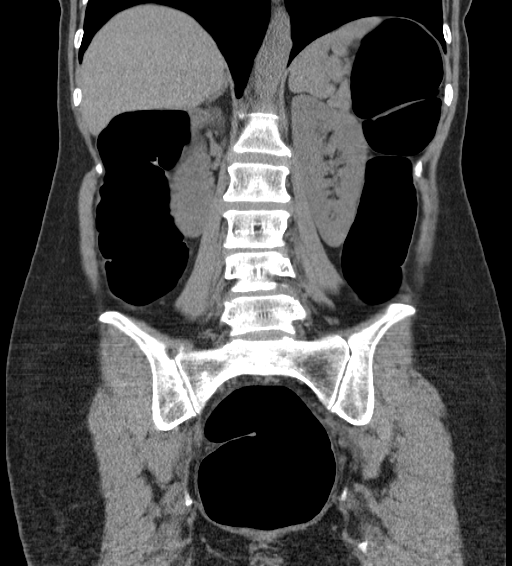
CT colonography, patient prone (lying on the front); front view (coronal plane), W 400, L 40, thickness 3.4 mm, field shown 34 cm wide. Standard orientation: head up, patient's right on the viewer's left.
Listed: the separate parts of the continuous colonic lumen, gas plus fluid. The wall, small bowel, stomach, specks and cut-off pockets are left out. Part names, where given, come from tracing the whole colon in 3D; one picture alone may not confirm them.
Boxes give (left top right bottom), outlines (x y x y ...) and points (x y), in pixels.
5 separate pieces of colon lumen.
Hepatic flexure running into the ascending colon, on the patient's right, at (98 112 186 304): 4.7 cm wide, no fluid. Rectum near the sigmoid colon, across the midline, at (199 387 334 527): 6.4 cm wide, no fluid. Descending colon, on the patient's left, at (343 158 415 299): 3.9 cm wide, gas only. Descending colon near the left colic (splenic) flexure, on the patient's left, at (352 20 441 115): 5.0 cm wide, gas only. Descending colon, on the patient's left, at (364 100 439 153): 2.9 cm wide, gas-filled, no fluid.